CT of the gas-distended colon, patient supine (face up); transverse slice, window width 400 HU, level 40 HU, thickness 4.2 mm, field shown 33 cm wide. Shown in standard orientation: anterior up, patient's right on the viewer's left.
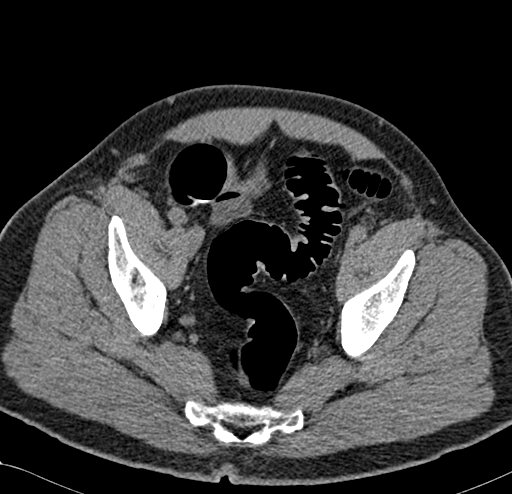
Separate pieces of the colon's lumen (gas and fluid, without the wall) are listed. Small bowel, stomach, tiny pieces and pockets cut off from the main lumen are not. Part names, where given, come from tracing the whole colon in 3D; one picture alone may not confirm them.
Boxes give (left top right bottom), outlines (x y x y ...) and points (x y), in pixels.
Level: about 10 cm below the iliac crests. The open lumen of the colon shows in 2 places.
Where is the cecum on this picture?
On the patient's right, (172 145 225 198), 3.1 cm wide, filled with gas.
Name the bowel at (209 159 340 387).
Sigmoid colon near the rectum, 2.9 cm wide, gas only.